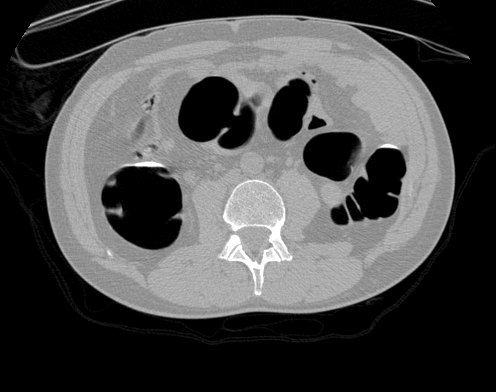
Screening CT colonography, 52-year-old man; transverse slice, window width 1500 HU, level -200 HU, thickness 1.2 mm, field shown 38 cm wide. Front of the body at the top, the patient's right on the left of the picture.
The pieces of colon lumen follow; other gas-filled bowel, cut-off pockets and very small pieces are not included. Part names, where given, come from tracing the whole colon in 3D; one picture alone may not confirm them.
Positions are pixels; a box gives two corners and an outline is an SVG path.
Position: prone (lying on the front), as the fluid layers on the front side.
Level: about 5 cm above the iliac crests. Colon lumen: 6 pieces.
| Part | Side | Place | Width | Content |
| --- | --- | --- | --- | --- |
| ascending colon | on the patient's right | x1=102 y1=161 x2=181 y2=248 | 4.1 cm | a little fluid, contrast-tagged, about 900 HU, up to 6 mm deep, fluid at x1=130 y1=161 x2=162 y2=168 |
| sigmoid colon | on the patient's right | x1=179 y1=77 x2=253 y2=147 | 3.7 cm | gas only |
| sigmoid colon | on the patient's left | x1=268 y1=79 x2=309 y2=139 | 2.5 cm | no fluid |
| sigmoid colon | on the patient's left | x1=303 y1=133 x2=358 y2=180 | 3.2 cm | filled with gas |
| descending colon | on the patient's left | x1=331 y1=206 x2=347 y2=223 | 1.1 cm | gas-filled, no fluid |
| descending colon | on the patient's left | outline M388 143L398 146L405 166L399 179V192L386 193L397 199L396 207L387 216H363L354 220L347 206V196L360 213L361 207L353 194L354 185L360 177L367 182L369 180L366 164L380 145Z | 2.8 cm | 5% of it is fluid, contrast-tagged, about 510 HU, up to 6 mm deep, fluid at x1=379 y1=143 x2=399 y2=150 |